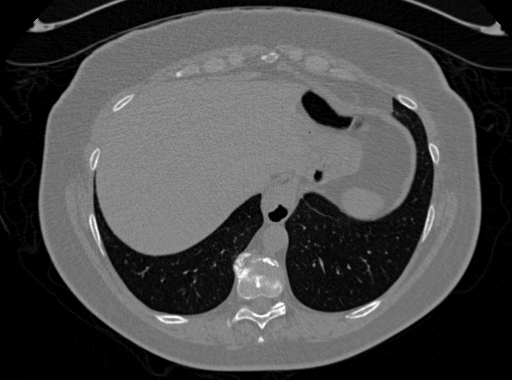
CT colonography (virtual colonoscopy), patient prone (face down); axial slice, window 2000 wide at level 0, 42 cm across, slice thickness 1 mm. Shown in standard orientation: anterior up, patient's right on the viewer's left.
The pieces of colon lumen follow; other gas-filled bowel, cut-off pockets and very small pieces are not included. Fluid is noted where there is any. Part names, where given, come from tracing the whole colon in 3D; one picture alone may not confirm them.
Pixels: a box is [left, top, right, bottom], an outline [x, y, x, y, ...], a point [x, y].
Level: about 20 cm above the iliac crests. The open lumen of the colon shows in one place.
Transverse colon near the splenic flexure, on the patient's left, at outline [308, 92, 311, 92, 322, 99, 337, 116, 350, 118, 349, 124, 347, 126, 337, 127, 321, 123, 314, 119, 309, 114, 302, 102, 303, 96]: 1.6 cm wide.
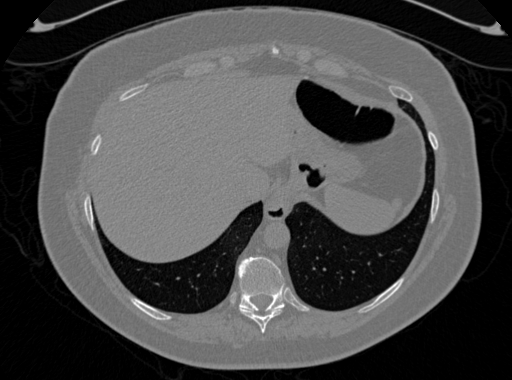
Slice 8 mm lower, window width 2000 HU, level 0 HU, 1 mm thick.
Colon lumen: one piece.
Splenic flexure running into the transverse colon, on the patient's left, at outline [302, 81, 309, 81, 357, 106, 354, 116, 362, 107, 389, 113, 393, 118, 389, 132, 358, 142, 341, 141, 327, 134, 307, 119, 297, 101, 296, 92]: 3.1 cm wide.
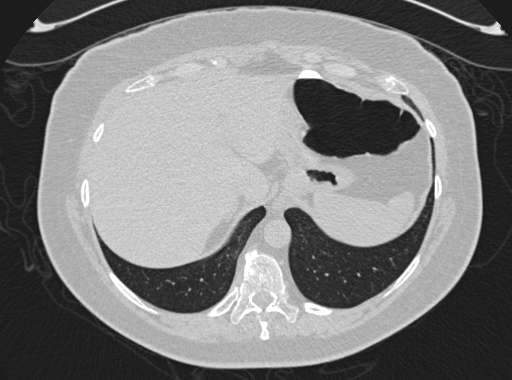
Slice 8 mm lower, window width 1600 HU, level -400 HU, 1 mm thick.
Colon lumen: one piece.
Splenic flexure running into the transverse colon, on the patient's left, at outline [304, 71, 319, 74, 322, 81, 354, 94, 361, 103, 386, 101, 399, 109, 399, 116, 408, 112, 419, 127, 387, 153, 365, 151, 338, 156, 318, 152, 304, 142, 312, 127, 295, 101, 294, 85]: 4.9 cm wide, a little fluid, tagged bright, near 710 HU, up to 7 mm deep, fluid at [298, 71, 321, 79].